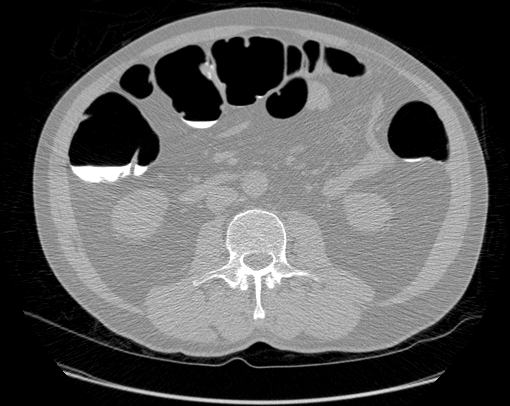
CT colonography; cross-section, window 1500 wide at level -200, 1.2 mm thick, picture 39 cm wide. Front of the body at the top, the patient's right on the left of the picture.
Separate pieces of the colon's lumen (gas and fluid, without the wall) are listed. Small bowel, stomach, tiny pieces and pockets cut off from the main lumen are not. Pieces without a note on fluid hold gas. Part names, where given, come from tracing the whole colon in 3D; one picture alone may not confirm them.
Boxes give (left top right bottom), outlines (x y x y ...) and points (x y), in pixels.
Position: supine, as the fluid layers on the posterior side.
Level: about 4 cm above the iliac crests. The open lumen of the colon shows in 5 places.
| Part | Side | Place | Width | Content |
| --- | --- | --- | --- | --- |
| upper cecum or lowest ascending colon | on the patient's right | (69 93 158 181) | 4.7 cm | 20% of it is fluid, contrast-tagged, about 1060 HU, up to 16 mm deep, fluid at (72 161 133 181) and (135 164 146 175) |
| transverse colon | on the patient's right | outline (193 45 199 47 204 55 204 61 197 66 200 73 213 84 221 99 219 115 214 123 204 127 185 121 186 113 174 107 173 99 160 87 155 73 156 64 161 58) | 3.3 cm | about 5% fluid, contrast-tagged, about 1120 HU, up to 7 mm deep, fluid at (185 119 215 127) |
| transverse colon | near the midline | (212 37 283 104) | 3.7 cm | gas |
| transverse colon | on the patient's left | (287 46 300 73) | 1.0 cm | gas |
| descending colon | on the patient's left | (388 102 447 159) | 3.9 cm | gas, with bright residue at its wall |